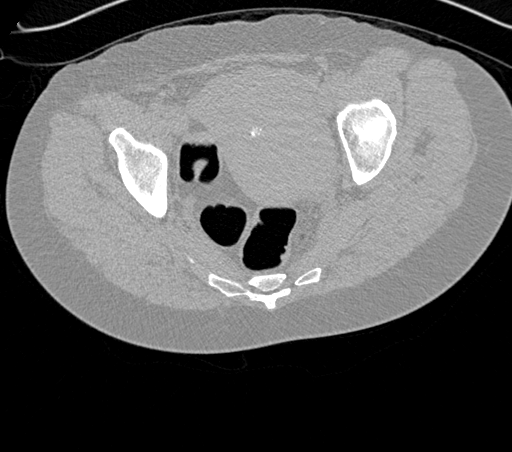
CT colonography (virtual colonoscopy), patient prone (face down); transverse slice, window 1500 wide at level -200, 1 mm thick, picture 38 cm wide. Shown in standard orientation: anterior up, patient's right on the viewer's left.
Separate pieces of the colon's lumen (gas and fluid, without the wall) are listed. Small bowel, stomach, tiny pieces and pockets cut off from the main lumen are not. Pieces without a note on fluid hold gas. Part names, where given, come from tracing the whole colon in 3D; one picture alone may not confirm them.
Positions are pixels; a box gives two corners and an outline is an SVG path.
Height: about 11 cm below the top of the iliac crests. The open lumen of the colon shows in 3 places.
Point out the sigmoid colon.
On the patient's right, x1=180 y1=145 x2=218 y2=181, 1.1 cm wide; near the midline, x1=200 y1=205 x2=245 y2=245, 2.6 cm wide; near the midline, x1=243 y1=209 x2=295 y2=269, 2.7 cm wide.